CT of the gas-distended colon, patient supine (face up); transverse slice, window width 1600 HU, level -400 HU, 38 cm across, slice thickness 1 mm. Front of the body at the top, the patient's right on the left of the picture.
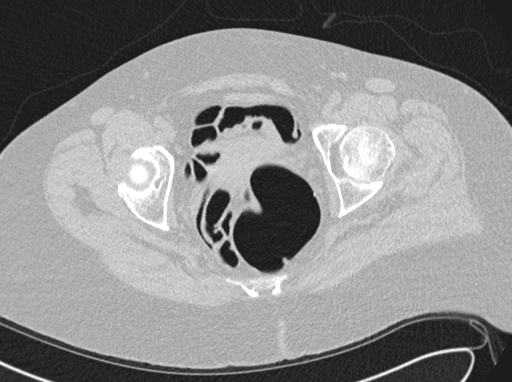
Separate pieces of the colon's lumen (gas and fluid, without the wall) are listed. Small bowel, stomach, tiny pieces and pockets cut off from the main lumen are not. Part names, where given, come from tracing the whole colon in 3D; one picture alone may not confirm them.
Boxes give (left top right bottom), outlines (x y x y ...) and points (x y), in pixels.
Level: about 13 cm below the iliac crests. Colon lumen: one piece.
| Part | Side | Place | Width | Content |
| --- | --- | --- | --- | --- |
| rectum near the sigmoid colon | near the midline | (233 166 319 271) | 4.2 cm | gas-filled, no fluid |
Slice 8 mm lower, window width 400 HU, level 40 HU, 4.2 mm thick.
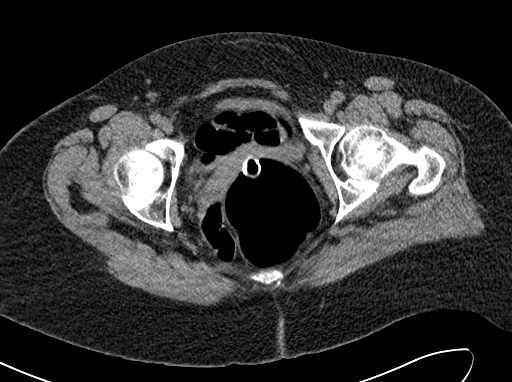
Colon lumen: 2 pieces.
| Part | Side | Place | Width | Content |
| --- | --- | --- | --- | --- |
| rectum | near the midline | (227 161 318 228) | 4.1 cm | gas, with bright residue at its wall |
| upper rectum or lowest sigmoid colon | near the midline | (242 235 301 263) | 1.9 cm | gas only |
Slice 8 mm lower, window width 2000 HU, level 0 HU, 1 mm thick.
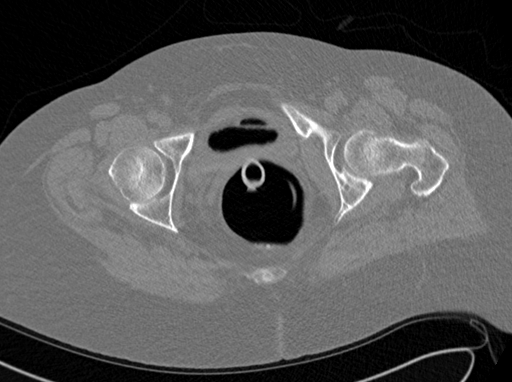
2 separate pieces of colon lumen.
| Part | Side | Place | Width | Content |
| --- | --- | --- | --- | --- |
| rectum | near the midline | (222 162 302 242) | 4.1 cm | gas-filled; some tagged residue lies along the wall |
| colon | near the midline | (246 165 260 178) | 1.0 cm | gas-filled; some tagged residue lies along the wall |